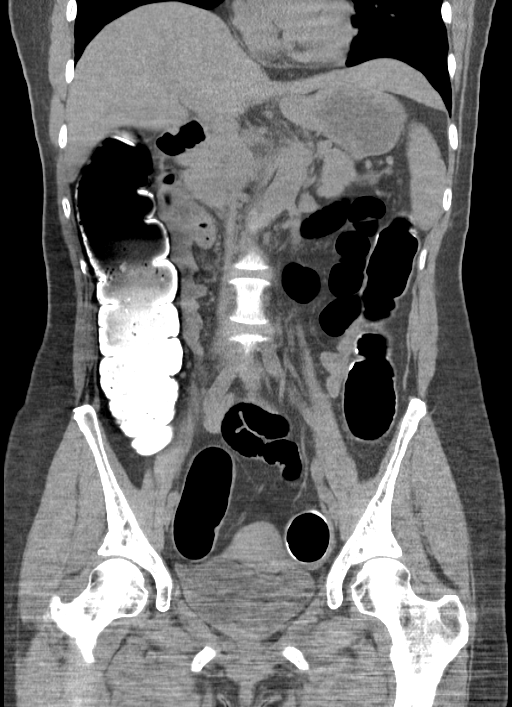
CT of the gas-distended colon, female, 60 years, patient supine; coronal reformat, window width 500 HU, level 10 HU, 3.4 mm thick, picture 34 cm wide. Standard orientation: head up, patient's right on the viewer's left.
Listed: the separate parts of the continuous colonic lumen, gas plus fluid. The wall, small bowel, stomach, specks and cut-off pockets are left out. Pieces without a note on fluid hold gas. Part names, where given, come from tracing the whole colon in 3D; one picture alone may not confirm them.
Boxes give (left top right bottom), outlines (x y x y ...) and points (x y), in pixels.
The open lumen of the colon shows in 5 places.
1. Ascending colon, on the patient's right: outline (123 132 133 132 147 156 148 182 139 191 151 196 154 208 144 219 162 226 168 243 164 260 176 274 168 304 176 311 178 331 167 336 181 348 180 367 168 373 176 398 169 436 151 452 139 451 136 438 121 429 101 383 101 363 111 355 100 342 103 279 88 255 77 208 87 165 100 146); 5.0 cm wide; part gas, part fluid.
2. Sigmoid colon, on the patient's right: (175 449 230 556); 3.0 cm wide.
3. Sigmoid colon, on the patient's left: (288 515 327 560); 2.6 cm wide; gas, with bright residue at its wall.
4. Descending colon near the sigmoid colon, on the patient's left: (345 336 394 437); 3.2 cm wide; gas-filled; some tagged residue lies along the wall.
5. Descending colon, on the patient's left: outline (396 224 402 226 416 240 415 250 403 288 390 298 392 306 383 314 373 316 368 312 365 293 369 288 368 268 381 234); 2.7 cm wide.